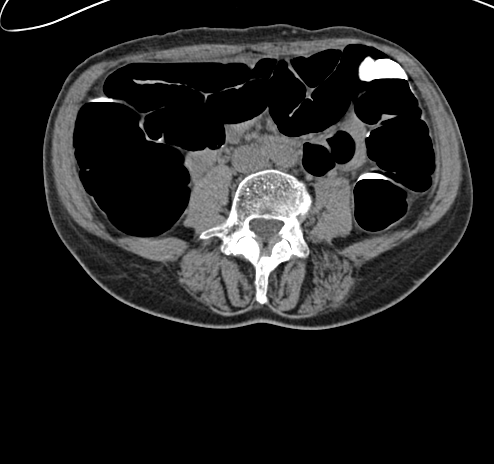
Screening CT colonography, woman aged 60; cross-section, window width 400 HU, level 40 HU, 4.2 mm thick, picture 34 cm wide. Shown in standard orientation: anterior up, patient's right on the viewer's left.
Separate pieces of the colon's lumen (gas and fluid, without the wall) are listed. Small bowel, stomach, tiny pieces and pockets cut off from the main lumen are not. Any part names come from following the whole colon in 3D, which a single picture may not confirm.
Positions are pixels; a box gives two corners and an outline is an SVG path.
The fluid lies against the front wall of the bowel, so the patient is prone (face down).
Level: about 1 cm above the top of the iliac crests. 4 separate pieces of colon lumen.
1. Ascending colon near the cecum, on the patient's right: x1=75 y1=99 x2=188 y2=234; 5.6 cm wide; gas-filled, no fluid.
2. Transverse colon, on the patient's right: x1=146 y1=104 x2=223 y2=149; 2.9 cm wide; gas-filled, no fluid.
3. Descending colon near the sigmoid colon, on the patient's left: x1=355 y1=180 x2=405 y2=229; 2.7 cm wide; gas, with bright residue at its wall.
4. Transverse colon, on the patient's left: outline M380 58L392 60L402 68L416 103L414 108L419 110L418 116L411 119L423 122L427 131L432 168L423 175L429 184L422 190L395 179L390 175L397 177L396 169L381 167L382 160L368 154L367 138L371 132L393 124L384 122L406 113L382 111L374 122H367L356 112V104L368 93L371 83L362 79V62Z; 3.4 cm wide; 15% of it is fluid, contrast-tagged, about 1200 HU, up to 18 mm deep, fluid at x1=361 y1=58 x2=406 y2=83.